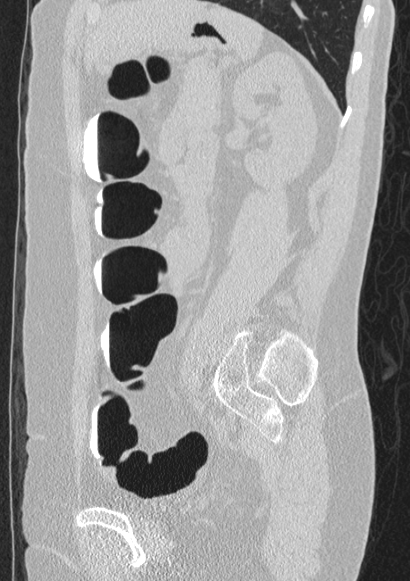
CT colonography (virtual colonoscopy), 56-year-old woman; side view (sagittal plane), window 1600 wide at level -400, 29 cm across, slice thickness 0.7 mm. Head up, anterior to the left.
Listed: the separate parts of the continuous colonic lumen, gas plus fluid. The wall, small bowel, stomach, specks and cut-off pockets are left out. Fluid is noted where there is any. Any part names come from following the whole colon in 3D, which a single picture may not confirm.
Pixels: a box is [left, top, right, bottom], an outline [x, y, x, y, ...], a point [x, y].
The fluid lies against the anterior wall of the bowel, so the patient is prone.
The plane lies 5 cm left of the midline. The open lumen of the colon shows in 7 places.
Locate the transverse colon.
[84, 111, 148, 181], 3.8 cm wide, fluid fills about 25%, tagged (1210 HU), up to 13 mm deep, fluid at [84, 115, 102, 181]; [94, 247, 165, 304], 3.4 cm wide, 10% of it is fluid, tagged bright, near 880 HU, up to 8 mm deep, fluid at [94, 252, 105, 291]; [95, 182, 161, 238], 3.9 cm wide, fluid fills about 10%, contrast-tagged, about 900 HU, up to 8 mm deep, fluid at [95, 190, 105, 237]; [108, 60, 148, 98], 2.4 cm wide; [147, 57, 168, 82], 1.4 cm wide.
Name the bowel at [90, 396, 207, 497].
Sigmoid colon, 2.8 cm wide, fluid fills about 5%, tagged bright, near 950 HU, fluid at [90, 404, 104, 463].
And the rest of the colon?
Sigmoid colon, outline [156, 294, 169, 294, 174, 298, 173, 328, 157, 341, 148, 364, 135, 363, 129, 367, 140, 374, 120, 380, 104, 355, 102, 335, 106, 324, 113, 313, 121, 313, 123, 308, 129, 310], 3.8 cm wide, fluid fills about 5%, tagged bright, near 1890 HU, up to 6 mm deep, fluid at [102, 326, 110, 364].